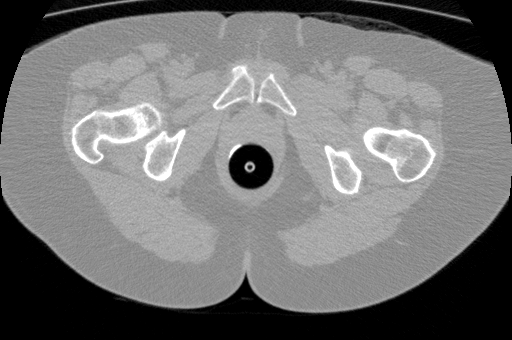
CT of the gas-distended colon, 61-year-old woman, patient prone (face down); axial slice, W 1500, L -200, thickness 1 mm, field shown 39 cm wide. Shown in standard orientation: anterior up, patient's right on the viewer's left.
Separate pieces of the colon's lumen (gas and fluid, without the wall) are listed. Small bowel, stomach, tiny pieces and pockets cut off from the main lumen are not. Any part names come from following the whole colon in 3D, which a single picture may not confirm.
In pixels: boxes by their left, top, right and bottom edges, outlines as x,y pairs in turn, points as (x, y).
Height: about 15 cm below the top of the iliac crests. Colon lumen: one piece.
1. Rectum, near the midline: (l=230, t=145, r=272, b=187); 3.2 cm wide; gas, with bright residue at its wall.